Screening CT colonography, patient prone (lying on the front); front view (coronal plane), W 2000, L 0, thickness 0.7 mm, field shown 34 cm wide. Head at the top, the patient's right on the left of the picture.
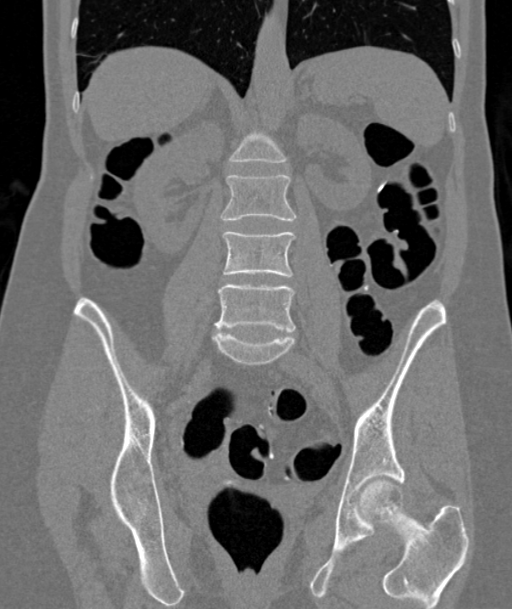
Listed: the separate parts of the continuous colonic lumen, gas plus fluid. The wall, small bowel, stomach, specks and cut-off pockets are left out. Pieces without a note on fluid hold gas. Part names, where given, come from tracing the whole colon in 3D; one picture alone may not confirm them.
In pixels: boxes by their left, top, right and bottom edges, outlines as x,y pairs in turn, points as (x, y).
17 separate pieces of colon lumen.
Ascending colon, on the patient's right, at (l=91, t=207, r=143, b=266): 3.0 cm wide. Ascending colon near the hepatic flexure, on the patient's right, at (l=99, t=175, r=121, b=198): 1.1 cm wide. Hepatic flexure running into the ascending colon, on the patient's right, at outline (138,137,139,139,149,139,152,143,152,150,142,159,133,174,129,178,123,179,110,172,106,163,111,151,115,147,119,147): 1.9 cm wide. Sigmoid colon, on the patient's right, at (l=184, t=391, r=230, b=456): 2.4 cm wide. Rectum, near the midline, at (l=209, t=490, r=282, b=572): 4.0 cm wide. Sigmoid colon, near the midline, at (l=229, t=425, r=267, b=478): 1.6 cm wide. Sigmoid colon, near the midline, at (l=277, t=390, r=305, b=418): 1.8 cm wide. Sigmoid colon, on the patient's left, at (l=294, t=444, r=340, b=479): 2.0 cm wide. Sigmoid colon, on the patient's left, at (l=327, t=227, r=360, b=262): 1.9 cm wide. Sigmoid colon, on the patient's left, at (l=339, t=260, r=364, b=290): 1.6 cm wide. Sigmoid colon, on the patient's left, at outline (354,295,356,297,368,295,373,301,372,309,381,314,380,320,382,322,387,320,390,323,390,342,377,354,365,352,360,345,365,337,362,334,355,334,352,330,353,316,348,313,347,305): 1.8 cm wide. Left colic (splenic) flexure, on the patient's left, at (l=364, t=123, r=413, b=166): 2.3 cm wide. Sigmoid-descending junction, on the patient's left, at outline (379,239,383,239,386,244,391,246,391,265,394,269,398,270,403,277,404,281,401,285,392,288,385,287,374,279,372,261,368,248,372,243): 1.5 cm wide. Descending colon near the left colic (splenic) flexure, on the patient's left, at outline (386,185,397,185,408,194,410,208,418,218,417,224,434,244,432,259,411,280,408,280,408,267,401,255,402,250,409,248,409,244,405,238,398,236,400,231,397,228,391,231,386,228,384,214,389,209,381,207,378,201,379,193): 1.7 cm wide, gas-filled; some tagged residue lies along the wall. Transverse colon, on the patient's left, at (l=411, t=165, r=430, b=186): 1.1 cm wide. Transverse colon, on the patient's left, at (l=419, t=188, r=435, b=203): 0.8 cm wide. Transverse colon, on the patient's left, at (l=424, t=205, r=437, b=218): 0.7 cm wide.